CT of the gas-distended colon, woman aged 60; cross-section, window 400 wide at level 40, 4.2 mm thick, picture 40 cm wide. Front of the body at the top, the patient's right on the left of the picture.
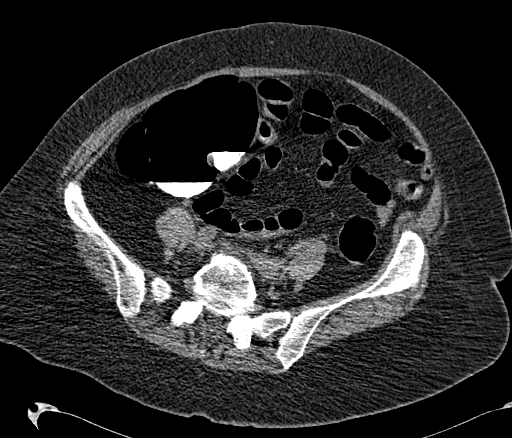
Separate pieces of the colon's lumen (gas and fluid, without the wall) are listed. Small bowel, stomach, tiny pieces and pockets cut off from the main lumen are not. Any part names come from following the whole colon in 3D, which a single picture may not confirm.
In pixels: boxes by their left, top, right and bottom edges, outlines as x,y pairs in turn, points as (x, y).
Patient supine (face up): fluid settles along the posterior wall.
Level: about 3 cm below the top of the iliac crests. Colon lumen: 2 pieces.
Stretch from the ascending colon to the cecum, on the patient's right, at outline (226,76,234,79,228,84,232,92,243,83,252,89,257,115,248,145,235,162,220,169,213,151,205,154,205,164,215,172,208,186,190,196,175,195,121,166,120,144,139,125,146,170,150,173,153,169,148,131,157,134,160,126,145,122,151,107,176,92): 5.3 cm wide, about 10% fluid, tagged bright, near 1010 HU, up to 14 mm deep, fluid at (l=213, t=150, r=243, b=169) and (l=149, t=179, r=210, b=196). Sigmoid-descending junction, on the patient's left, at (l=340, t=219, r=374, b=259): 2.4 cm wide, gas-filled, no fluid.